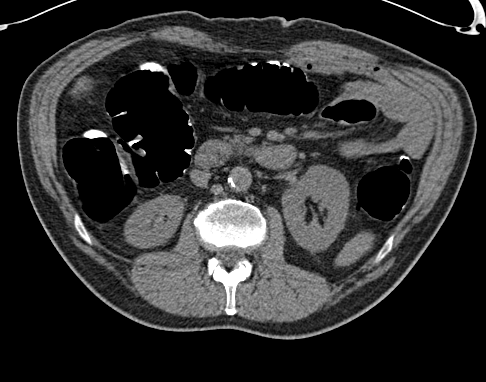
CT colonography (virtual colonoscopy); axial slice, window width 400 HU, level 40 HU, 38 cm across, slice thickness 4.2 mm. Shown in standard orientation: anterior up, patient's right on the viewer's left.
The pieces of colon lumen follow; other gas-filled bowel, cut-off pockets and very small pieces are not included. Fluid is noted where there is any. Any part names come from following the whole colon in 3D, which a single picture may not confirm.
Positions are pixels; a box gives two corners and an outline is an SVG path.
Position: prone (lying on the front), as the fluid layers on the front side.
Height: about 8 cm above the top of the iliac crests. The open lumen of the colon shows in 5 places.
1. Ascending colon near the hepatic flexure, on the patient's right: outline M91 130L106 135L119 168L120 201L123 203L107 219H97L87 213L85 208L88 204L80 182L70 174L64 159L65 147L77 141H83L97 154L105 150L93 138L84 137Z; 3.2 cm wide; 5% of it is fluid, contrast-tagged, about 770 HU, up to 8 mm deep, fluid at x1=84 y1=130 x2=106 y2=139.
2. Transverse colon running into the hepatic flexure, on the patient's right: outline M146 64L158 66L167 93L186 115L192 138L191 147L182 149L189 158L181 174L163 180L154 169L157 182L153 185L141 183L134 161L148 156L142 145H134L145 137L139 132L129 139L123 137L113 119L126 116L128 110L111 114L107 107L109 94L117 85Z; 3.8 cm wide; a little fluid, tagged (280 HU), up to 8 mm deep, fluid at x1=139 y1=64 x2=160 y2=73.
3. Transverse colon, on the patient's right: x1=170 y1=66 x2=194 y2=92; 1.6 cm wide.
4. Transverse colon, on the patient's left: x1=208 y1=65 x2=315 y2=113; 3.2 cm wide; gas, with bright residue at its wall.
5. Descending colon, on the patient's left: x1=359 y1=168 x2=408 y2=219; 3.3 cm wide.
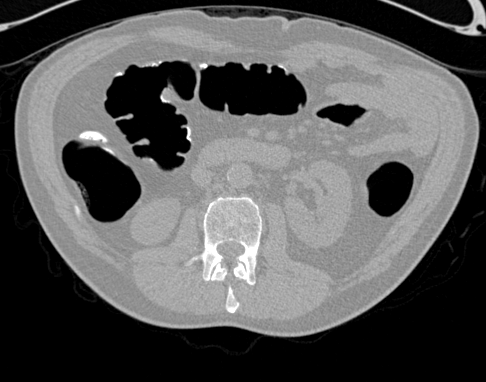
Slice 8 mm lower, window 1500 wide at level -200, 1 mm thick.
The open lumen of the colon shows in 4 places.
1. Ascending colon near the hepatic flexure, on the patient's right: outline M92 131L105 137L109 148L107 153L128 167L139 184L136 200L114 220H99L90 213L86 188L68 174L63 162L64 147L70 142L77 143L79 149L90 147L91 143L79 136Z; 3.9 cm wide; about 10% fluid, tagged bright, near 550 HU, fluid at x1=79 y1=131 x2=109 y2=152.
2. Transverse colon running into the hepatic flexure, on the patient's right: outline M175 61L189 65L195 83L189 99L183 98L168 78L160 91V101L173 106L174 113L186 120L179 127L186 129L189 142L185 152L175 153L183 158L182 162L166 169L152 157L134 152V146H148V138L130 142L116 123L134 115L128 112L113 117L105 102L113 80L123 76L130 66L144 68L157 62L158 67Z; 3.4 cm wide; under 5% fluid, up to 4 mm deep, fluid at x1=147 y1=62 x2=158 y2=66.
3. Transverse colon, near the midline: x1=200 y1=63 x2=305 y2=114; 3.4 cm wide; gas, with bright residue at its wall.
4. Descending colon, on the patient's left: x1=367 y1=162 x2=412 y2=215; 3.2 cm wide.
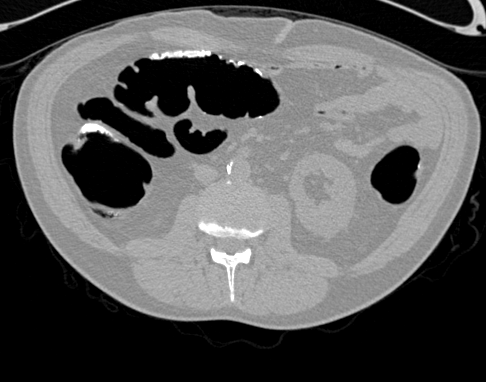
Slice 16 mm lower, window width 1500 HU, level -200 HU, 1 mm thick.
3 separate pieces of colon lumen.
1. Ascending colon, on the patient's right: outline M89 121L99 122L107 131L105 136L109 141L129 148L149 165L150 179L141 183L143 195L134 204L114 207L89 200L63 163L65 146H70V151L76 154L89 139L85 131V123Z; 4.8 cm wide; fluid fills about 5%, tagged (800 HU), up to 12 mm deep, fluid at x1=85 y1=121 x2=107 y2=135.
2. Transverse colon, on the patient's right: x1=114 y1=50 x2=278 y2=118; 3.9 cm wide; about 5% fluid, tagged (570 HU), up to 9 mm deep, fluid at x1=150 y1=50 x2=211 y2=60.
3. Descending colon, on the patient's left: x1=371 y1=146 x2=418 y2=203; 3.1 cm wide.